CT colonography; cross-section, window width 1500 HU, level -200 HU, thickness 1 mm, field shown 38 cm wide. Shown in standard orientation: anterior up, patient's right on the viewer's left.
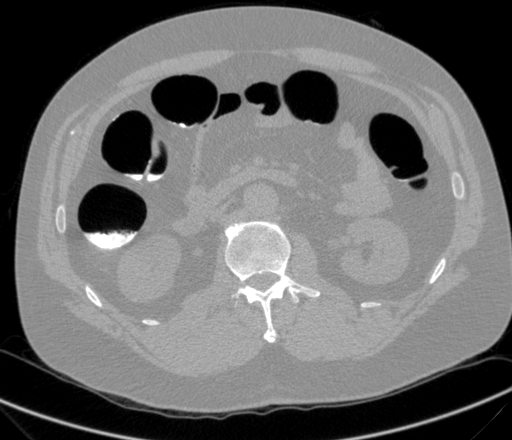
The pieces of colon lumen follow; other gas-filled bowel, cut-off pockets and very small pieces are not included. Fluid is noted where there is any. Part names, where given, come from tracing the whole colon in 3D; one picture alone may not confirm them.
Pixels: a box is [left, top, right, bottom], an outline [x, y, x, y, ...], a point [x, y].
The fluid lies against the posterior wall of the bowel, so the patient is supine (face up).
Level: about 9 cm above the iliac crests. The open lumen of the colon shows in 5 places.
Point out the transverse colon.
On the patient's right, outline [131, 111, 144, 115, 151, 127, 150, 155, 144, 170, 150, 172, 162, 153, 164, 154, 164, 167, 157, 179, 134, 179, 112, 167, 104, 158, 102, 146, 109, 126, 122, 114], 3.5 cm wide, about 10% fluid, contrast-tagged, about 560 HU, up to 10 mm deep, fluid at [123, 169, 161, 181]; on the patient's right, [152, 75, 216, 126], 3.6 cm wide, a little fluid, tagged bright, near 440 HU, up to 4 mm deep, fluid at [177, 122, 188, 126]; on the patient's left, [284, 71, 336, 122], 3.5 cm wide.
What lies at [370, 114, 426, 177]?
Descending colon, 3.2 cm wide.
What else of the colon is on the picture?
Ascending colon, on the patient's right, [79, 185, 145, 248], 4.6 cm wide, fluid fills about 25%, contrast-tagged, about 640 HU, up to 17 mm deep, fluid at [84, 226, 137, 248].